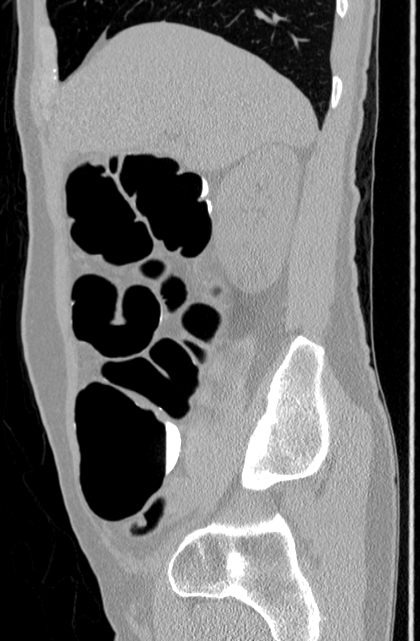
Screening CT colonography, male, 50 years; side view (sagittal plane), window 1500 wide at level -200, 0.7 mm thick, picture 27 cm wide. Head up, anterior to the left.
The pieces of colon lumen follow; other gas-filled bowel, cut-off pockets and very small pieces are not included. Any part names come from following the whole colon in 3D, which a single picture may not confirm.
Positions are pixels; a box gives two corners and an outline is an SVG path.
The fluid lies against the posterior wall of the bowel, so the patient is supine.
The plane lies 7 cm right of the midline. 8 separate pieces of colon lumen.
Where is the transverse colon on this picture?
Outline M87 163L104 169L99 174L112 179L134 213L133 221L144 224L152 247L143 258L114 264L101 253H88L73 239L71 229L76 219L67 210L66 185L70 174Z, 3.8 cm wide, no fluid; x1=72 y1=275 x2=159 y2=357, 2.6 cm wide, gas-filled, no fluid; x1=142 y1=261 x2=163 y2=277, 1.0 cm wide, no fluid.
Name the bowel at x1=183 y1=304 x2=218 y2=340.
Ascending colon, 2.0 cm wide, filled with gas.
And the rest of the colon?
Cecum, x1=75 y1=382 x2=180 y2=520, 5.9 cm wide, fluid fills about 5%, tagged bright, near 2090 HU, up to 12 mm deep, fluid at x1=162 y1=422 x2=180 y2=479.
Cecum near the ascending colon, outline M163 338L178 344L197 369V383L187 398L188 408L180 417L171 416L148 397L113 383L102 373L104 364L108 362L143 358L169 379L167 371L150 354L151 348Z, 2.1 cm wide, gas only.
Hepatic flexure running into the ascending colon, x1=120 y1=156 x2=211 y2=256, 3.6 cm wide, under 5% fluid, contrast-tagged, about 880 HU, up to 7 mm deep, fluid at x1=199 y1=176 x2=208 y2=196 and x1=204 y1=199 x2=211 y2=210.
Cecum-ascending junction, x1=185 y1=342 x2=202 y2=358, 0.4 cm wide, no fluid.